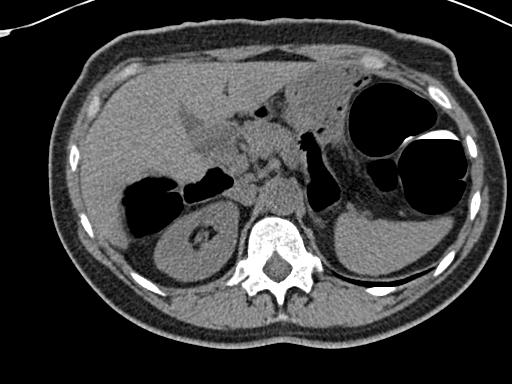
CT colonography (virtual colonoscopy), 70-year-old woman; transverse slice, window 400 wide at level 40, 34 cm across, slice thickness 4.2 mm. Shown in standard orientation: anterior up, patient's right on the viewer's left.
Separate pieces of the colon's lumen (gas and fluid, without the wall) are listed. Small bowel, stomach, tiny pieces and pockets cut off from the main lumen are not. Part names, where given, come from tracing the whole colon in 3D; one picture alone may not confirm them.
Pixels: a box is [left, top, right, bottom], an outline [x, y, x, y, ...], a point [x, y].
The fluid lies against the front wall of the bowel, so the patient is prone (lying on the front).
Height: about 15 cm above the top of the iliac crests. Colon lumen: 5 pieces.
1. Right colic (hepatic) flexure running into the ascending colon, on the patient's right: outline [169, 194, 175, 194, 179, 199, 179, 210, 177, 213, 163, 225, 140, 234, 137, 223, 129, 213, 129, 210, 139, 202]; 2.0 cm wide; gas-filled, no fluid.
2. Right colic (hepatic) flexure, on the patient's right: outline [147, 183, 155, 185, 170, 184, 172, 185, 172, 187, 153, 192, 139, 199, 131, 200, 130, 197, 134, 193, 132, 191, 134, 187, 142, 186]; 0.8 cm wide; no fluid.
3. Transverse colon near the left colic (splenic) flexure, on the patient's left: [350, 85, 435, 155]; 4.0 cm wide; filled with gas.
4. Left colic (splenic) flexure, on the patient's left: [376, 164, 392, 186]; 0.9 cm wide; filled with gas.
5. Descending colon running into the left colic (splenic) flexure, on the patient's left: [400, 131, 465, 211]; 3.4 cm wide; 5% of it is fluid, tagged bright, near 530 HU, up to 7 mm deep, fluid at [421, 131, 457, 141].
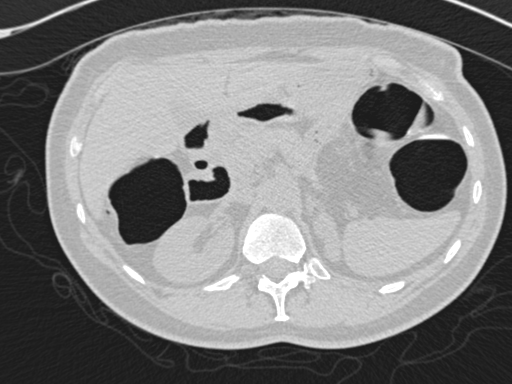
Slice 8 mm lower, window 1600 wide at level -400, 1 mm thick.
Colon lumen: 3 pieces.
1. Right colic (hepatic) flexure running into the ascending colon, on the patient's right: [109, 159, 185, 243]; 4.4 cm wide; gas-filled, no fluid.
2. Transverse colon, on the patient's left: [352, 84, 421, 138]; 2.8 cm wide; no fluid.
3. Descending colon near the left colic (splenic) flexure, on the patient's left: [390, 135, 466, 210]; 4.2 cm wide; under 5% fluid, tagged (410 HU), up to 3 mm deep, fluid at [421, 135, 448, 139].
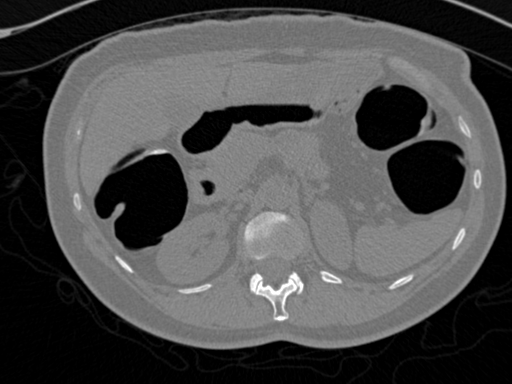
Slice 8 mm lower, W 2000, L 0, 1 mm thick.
Colon lumen: 3 pieces.
1. Right colic (hepatic) flexure running into the ascending colon, on the patient's right: [95, 154, 186, 248]; 4.1 cm wide; gas, with bright residue at its wall.
2. Transverse colon, on the patient's left: [356, 85, 426, 149]; 3.7 cm wide; no fluid.
3. Descending colon near the left colic (splenic) flexure, on the patient's left: [388, 141, 464, 213]; 4.5 cm wide; gas only.